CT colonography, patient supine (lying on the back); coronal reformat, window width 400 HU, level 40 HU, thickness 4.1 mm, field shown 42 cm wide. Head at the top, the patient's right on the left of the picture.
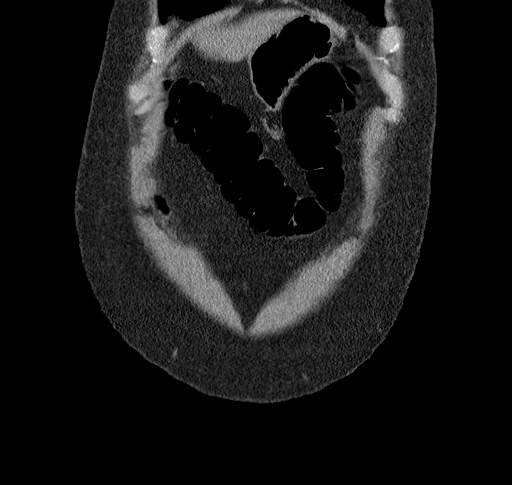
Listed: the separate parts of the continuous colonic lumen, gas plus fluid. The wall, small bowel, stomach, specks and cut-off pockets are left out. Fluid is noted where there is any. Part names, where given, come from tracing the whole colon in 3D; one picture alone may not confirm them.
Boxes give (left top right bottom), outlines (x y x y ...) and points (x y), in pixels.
Colon lumen: 6 pieces.
| Part | Side | Place | Width |
| --- | --- | --- | --- |
| transverse colon running into the hepatic flexure | on the patient's right | (172 81 184 98) | 0.8 cm |
| transverse colon near the hepatic flexure | across the midline | outline (193 85 202 91 194 108 208 94 219 100 208 122 225 106 244 115 248 127 242 137 252 133 260 143 255 160 269 161 282 178 280 188 294 194 285 222 291 231 258 228 251 221 255 210 248 217 239 212 243 197 232 202 223 193 223 185 234 180 216 179 226 164 213 172 202 160 215 148 208 143 200 153 191 144 201 128 193 126 187 140 179 138 178 111) | 3.5 cm |
| transverse colon | on the patient's left | outline (324 64 334 69 346 93 339 97 336 108 327 102 328 113 323 115 333 126 331 132 336 141 332 146 338 164 336 167 322 164 307 168 298 159 304 155 295 153 287 141 289 133 284 126 284 108 296 87 307 90 301 84 301 77) | 3.4 cm |
| transverse colon | on the patient's left | (296 199 323 231) | 2.0 cm |
| transverse colon | on the patient's left | (308 170 341 192) | 1.8 cm |
| transverse colon | on the patient's left | (319 195 337 209) | 1.1 cm |